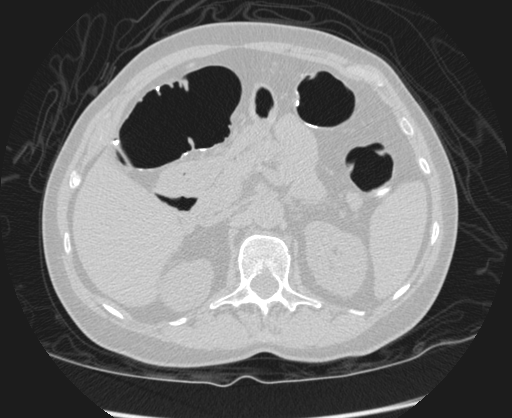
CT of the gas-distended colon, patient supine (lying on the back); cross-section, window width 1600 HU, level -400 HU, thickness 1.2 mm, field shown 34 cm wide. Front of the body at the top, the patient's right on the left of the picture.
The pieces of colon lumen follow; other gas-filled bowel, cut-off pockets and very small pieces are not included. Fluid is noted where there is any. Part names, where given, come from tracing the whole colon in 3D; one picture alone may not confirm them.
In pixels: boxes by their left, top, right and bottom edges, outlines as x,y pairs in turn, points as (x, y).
Height: about 10 cm above the iliac crests. 3 separate pieces of colon lumen.
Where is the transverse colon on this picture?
On the patient's left, (l=297, t=72, r=353, b=125), 3.3 cm wide, gas-filled; some tagged residue lies along the wall.
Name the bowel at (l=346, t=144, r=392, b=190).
Descending colon near the splenic flexure, 2.2 cm wide.
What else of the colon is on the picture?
Right colic (hepatic) flexure, on the patient's right, outline (210,66,228,69,240,85,239,99,228,118,227,136,210,146,196,148,194,140,187,136,190,149,177,158,153,167,135,166,122,146,120,130,136,105,153,90,160,96,164,85,173,88,177,82,187,92,186,76), 4.1 cm wide, gas, with bright residue at its wall.